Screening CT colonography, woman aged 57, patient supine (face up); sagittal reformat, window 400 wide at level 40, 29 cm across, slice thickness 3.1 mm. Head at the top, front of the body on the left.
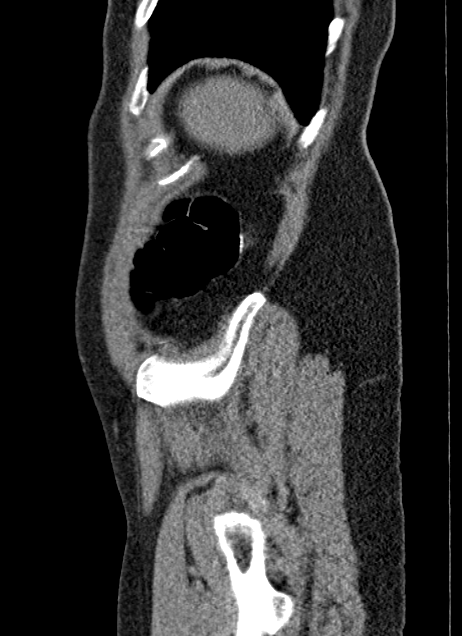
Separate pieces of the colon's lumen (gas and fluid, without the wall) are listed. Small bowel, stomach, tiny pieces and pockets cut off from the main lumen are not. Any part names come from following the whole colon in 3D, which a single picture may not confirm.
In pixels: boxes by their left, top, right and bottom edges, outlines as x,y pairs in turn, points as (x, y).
The plane lies 12 cm left of the midline. The open lumen of the colon shows in one place.
1. Descending colon: outline (208,200,222,203,234,216,240,251,231,264,186,295,176,295,172,289,166,296,151,288,138,291,134,278,139,253,151,243,165,253,167,247,158,237,180,218,207,233,209,225,198,222,191,214,195,202); 3.2 cm wide; a trace of fluid.